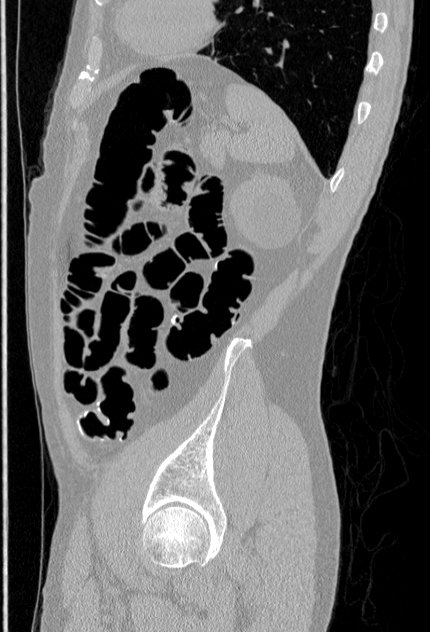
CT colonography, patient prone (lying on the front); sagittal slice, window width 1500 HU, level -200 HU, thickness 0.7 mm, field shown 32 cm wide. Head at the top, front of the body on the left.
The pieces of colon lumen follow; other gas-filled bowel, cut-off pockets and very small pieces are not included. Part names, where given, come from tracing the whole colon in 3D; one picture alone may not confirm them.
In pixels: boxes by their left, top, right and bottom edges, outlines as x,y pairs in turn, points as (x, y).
The plane lies 9 cm left of the midline. The open lumen of the colon shows in 3 places.
Sigmoid colon near the descending colon at outline (114,367,124,372,120,379,132,390,131,401,134,409,125,416,132,423,123,438,125,432,120,429,114,431,113,438,104,433,100,436,95,434,90,436,81,424,82,418,85,418,90,412,103,426,110,425,110,418,100,406,107,396,101,379): 2.0 cm wide, gas, with bright residue at its wall. Splenic flexure running into the transverse colon at outline (153,68,174,72,175,79,189,92,189,104,174,119,173,108,161,110,165,122,158,131,150,129,154,141,145,146,151,150,150,159,141,167,135,193,125,202,124,216,114,231,98,235,85,227,85,223,95,225,85,217,85,211,93,209,86,198,94,183,104,183,95,178,95,173,105,128,120,95,131,84,140,83,141,73): 3.4 cm wide, gas only. Descending colon near the sigmoid colon at outline (235,250,246,253,252,262,252,271,241,274,242,279,249,281,247,296,243,300,235,298,237,307,227,307,233,314,229,319,230,326,218,337,213,332,209,334,210,346,206,351,192,357,187,353,187,359,175,356,167,345,171,328,181,330,184,317,195,311,208,313,203,299,212,282,212,274,218,270,218,263,231,258,229,252): 2.4 cm wide, filled with gas.